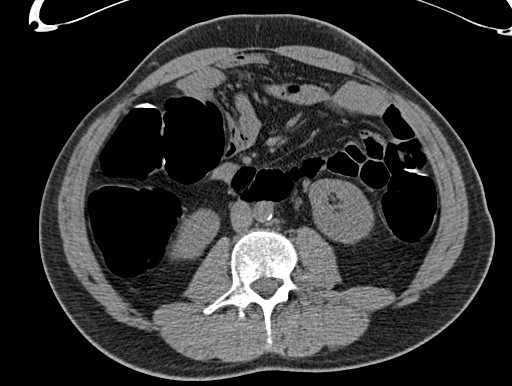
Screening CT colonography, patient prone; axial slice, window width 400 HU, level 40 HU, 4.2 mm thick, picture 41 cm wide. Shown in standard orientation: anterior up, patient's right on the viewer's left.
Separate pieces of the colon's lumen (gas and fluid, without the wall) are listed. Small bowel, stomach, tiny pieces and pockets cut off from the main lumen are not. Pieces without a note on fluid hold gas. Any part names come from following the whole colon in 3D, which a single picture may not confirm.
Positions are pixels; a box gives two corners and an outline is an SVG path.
The slice lies about 4 cm above the iliac crests. Colon lumen: 4 pieces.
| Part | Side | Place | Width | Content |
| --- | --- | --- | --- | --- |
| ascending colon | on the patient's right | x1=92 y1=187 x2=175 y2=275 | 4.7 cm | gas |
| transverse colon | on the patient's right | x1=102 y1=99 x2=222 y2=182 | 4.6 cm | gas, with bright residue at its wall |
| ascending colon near the cecum | on the patient's right | x1=157 y1=191 x2=179 y2=213 | 0.8 cm | gas |
| descending colon | on the patient's left | x1=383 y1=169 x2=435 y2=240 | 3.3 cm | gas, with bright residue at its wall |